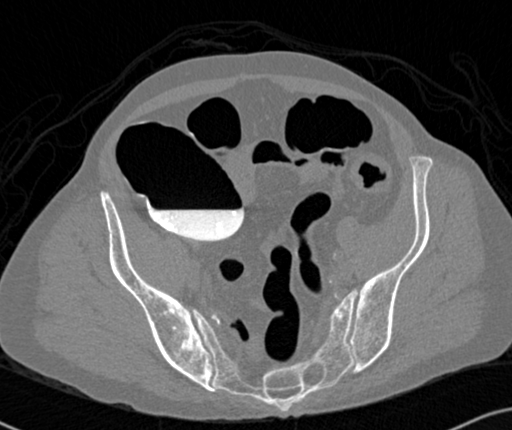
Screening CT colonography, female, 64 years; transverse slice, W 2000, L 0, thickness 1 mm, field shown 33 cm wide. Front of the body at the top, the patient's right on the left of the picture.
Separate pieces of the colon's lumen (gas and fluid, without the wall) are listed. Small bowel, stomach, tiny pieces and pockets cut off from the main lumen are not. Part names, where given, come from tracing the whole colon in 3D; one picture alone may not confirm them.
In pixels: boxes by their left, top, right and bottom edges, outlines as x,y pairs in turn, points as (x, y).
Patient supine: fluid settles along the posterior wall.
Height: about 7 cm below the iliac crests. Colon lumen: 7 pieces.
| Part | Side | Place | Width | Content |
| --- | --- | --- | --- | --- |
| colonic loop | on the patient's right | (l=116, t=123, r=241, b=240) | 5.3 cm | 25% of it is fluid, contrast-tagged, about 920 HU, up to 23 mm deep, fluid at (l=148, t=205, r=241, b=240) |
| colonic loop | on the patient's right | (l=188, t=98, r=240, b=148) | 3.0 cm | gas-filled, no fluid |
| colonic loop | near the midline | (l=263, t=247, r=298, b=360) | 2.0 cm | gas-filled, no fluid |
| colonic loop | on the patient's left | (l=286, t=96, r=371, b=152) | 3.2 cm | no fluid |
| colonic loop | on the patient's left | outline (317,193,322,193,328,197,329,206,323,214,313,219,299,234,291,224,293,214,300,203) | 1.4 cm | gas-filled, no fluid |
| colonic loop | on the patient's left | outline (302,239,309,250,309,260,317,268,318,271,319,287,317,290,313,290,310,288,305,283,301,274,300,265,302,260,300,257,299,249) | 1.1 cm | no fluid |
| colonic loop | on the patient's left | (l=359, t=163, r=384, b=186) | 1.0 cm | gas only |
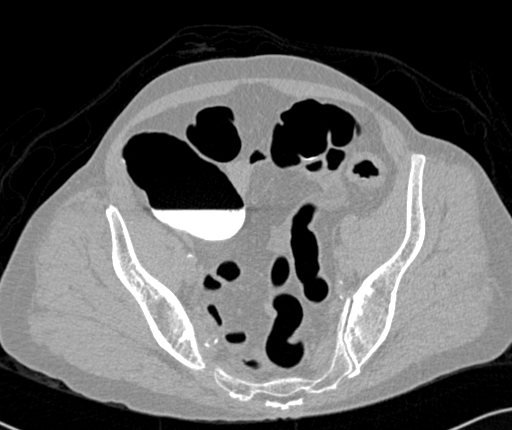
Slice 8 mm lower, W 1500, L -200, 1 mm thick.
Colon lumen: 7 pieces.
| Part | Side | Place | Width | Content |
| --- | --- | --- | --- | --- |
| colonic loop | on the patient's right | outline (143,133,162,133,184,142,200,159,224,174,242,202,242,222,234,234,225,239,204,239,176,229,154,214,147,192,133,180,123,155,129,140) | 4.8 cm | fluid fills about 25%, contrast-tagged, about 900 HU, up to 22 mm deep, fluid at (l=153, t=207, r=243, b=240) |
| colonic loop | on the patient's right | (l=187, t=107, r=240, b=161) | 2.7 cm | filled with gas |
| colonic loop | near the midline | (l=266, t=295, r=302, b=366) | 1.5 cm | gas-filled, no fluid |
| colonic loop | on the patient's left | outline (311,99,349,114,354,120,351,138,343,145,335,145,328,129,323,151,307,157,298,153,297,163,280,166,273,160,271,147,276,125,284,124,281,114,294,104) | 2.9 cm | gas only |
| colonic loop | near the midline | (l=272, t=258, r=288, b=284) | 1.0 cm | filled with gas |
| colonic loop | on the patient's left | outline (306,205,313,207,306,228,314,236,317,247,318,269,315,277,323,280,327,286,325,296,318,301,310,299,305,294,304,283,297,275,291,245,293,219) | 1.6 cm | filled with gas |
| colonic loop | on the patient's left | (l=354, t=161, r=377, b=176) | 0.9 cm | filled with gas |
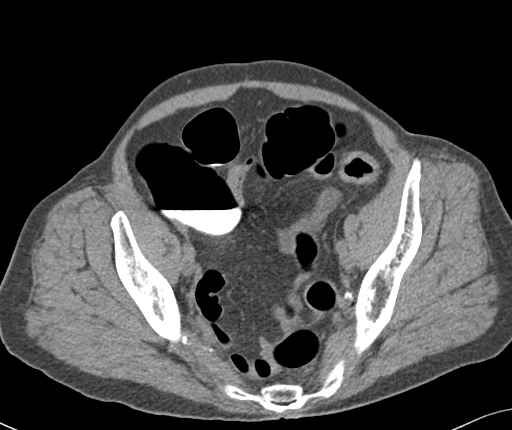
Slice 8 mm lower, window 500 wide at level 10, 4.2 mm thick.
7 separate pieces of colon lumen.
| Part | Side | Place | Width | Content |
| --- | --- | --- | --- | --- |
| colonic loop | on the patient's right | outline (159,147,178,149,194,165,209,169,223,183,237,209,233,227,213,233,164,212,142,168,144,154) | 3.6 cm | about 25% fluid, tagged bright, near 870 HU, up to 18 mm deep, fluid at (l=163, t=206, r=237, b=233) |
| colonic loop | on the patient's right | (l=183, t=109, r=237, b=162) | 3.0 cm | gas only |
| colonic loop | on the patient's left | (l=264, t=108, r=333, b=176) | 3.2 cm | gas-filled, no fluid |
| colonic loop | - | (l=277, t=332, r=316, b=365) | 1.9 cm | no fluid |
| colonic loop | on the patient's left | (l=299, t=239, r=313, b=259) | 0.9 cm | filled with gas |
| colonic loop | on the patient's left | (l=308, t=284, r=332, b=307) | 1.4 cm | no fluid |
| colonic loop | on the patient's left | (l=346, t=159, r=369, b=175) | 0.8 cm | no fluid |